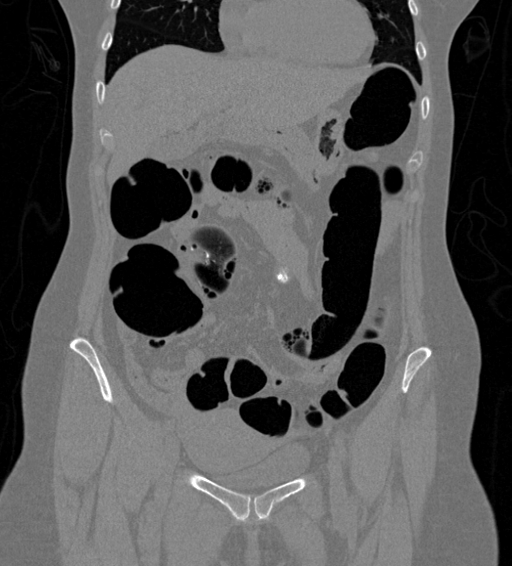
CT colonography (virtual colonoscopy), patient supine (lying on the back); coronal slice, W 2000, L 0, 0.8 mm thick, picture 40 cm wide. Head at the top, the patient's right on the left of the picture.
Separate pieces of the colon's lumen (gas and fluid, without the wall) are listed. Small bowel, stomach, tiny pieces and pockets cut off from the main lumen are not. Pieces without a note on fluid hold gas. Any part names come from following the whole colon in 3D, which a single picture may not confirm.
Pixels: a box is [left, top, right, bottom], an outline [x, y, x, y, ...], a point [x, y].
Colon lumen: 15 pieces.
1. Ascending colon near the cecum, on the patient's right: [110, 244, 202, 336]; 5.2 cm wide.
2. Transverse colon running into the hepatic flexure, on the patient's right: [111, 159, 191, 237]; 4.0 cm wide.
3. Sigmoid colon, on the patient's right: [187, 358, 227, 409]; 2.5 cm wide.
4. Transverse colon, on the patient's right: [190, 172, 201, 190]; 0.7 cm wide.
5. Cecum, on the patient's right: [191, 229, 233, 292]; 2.2 cm wide; almost all gas.
6. Transverse colon, near the midline: [212, 157, 251, 190]; 2.2 cm wide.
7. Sigmoid colon, near the midline: [231, 360, 266, 397]; 2.5 cm wide.
8. Sigmoid colon, near the midline: [240, 397, 290, 435]; 2.6 cm wide.
9. Transverse colon, near the midline: outline [284, 264, 293, 266, 297, 270, 291, 274, 289, 279, 285, 283, 280, 283, 275, 277, 274, 268, 276, 266, 281, 266]; 1.2 cm wide; filled with fluid, tagged (260 HU).
10. Sigmoid colon, on the patient's left: [307, 412, 321, 425]; 1.1 cm wide.
11. Transverse colon, on the patient's left: outline [351, 167, 374, 172, 380, 192, 380, 221, 366, 305, 353, 333, 340, 348, 311, 358, 313, 323, 322, 315, 337, 316, 323, 304, 322, 270, 330, 259, 324, 254, 324, 234, 332, 217, 338, 215, 331, 209, 330, 195]; 4.1 cm wide.
12. Sigmoid colon, on the patient's left: [321, 391, 347, 417]; 1.5 cm wide.
13. Sigmoid colon near the descending colon, on the patient's left: [338, 343, 384, 406]; 3.0 cm wide.
14. Splenic flexure running into the transverse colon, on the patient's left: [344, 68, 415, 149]; 4.4 cm wide.
15. Descending colon, on the patient's left: [385, 167, 401, 192]; 1.4 cm wide.